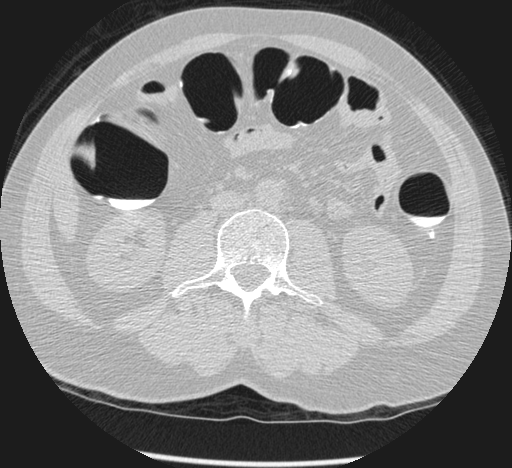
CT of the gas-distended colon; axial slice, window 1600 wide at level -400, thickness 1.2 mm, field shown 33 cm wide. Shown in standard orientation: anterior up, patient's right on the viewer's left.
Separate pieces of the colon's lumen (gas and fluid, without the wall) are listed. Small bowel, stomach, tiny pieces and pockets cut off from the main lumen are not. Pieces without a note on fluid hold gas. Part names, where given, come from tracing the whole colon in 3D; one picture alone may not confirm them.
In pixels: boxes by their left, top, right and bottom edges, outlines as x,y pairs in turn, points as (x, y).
Position: supine (lying on the back), as the fluid layers on the posterior side.
The slice lies about 4 cm above the iliac crests. The open lumen of the colon shows in 4 places.
1. Cecum-ascending junction, on the patient's right: (l=71, t=122, r=167, b=208); 4.5 cm wide; fluid fills about 10%, contrast-tagged, about 1720 HU, up to 8 mm deep, fluid at (l=104, t=196, r=153, b=208).
2. Transverse colon, near the midline: (l=182, t=53, r=241, b=130); 3.2 cm wide.
3. Transverse colon, on the patient's left: outline (266,48,279,49,287,55,278,84,299,74,298,59,304,56,324,63,331,77,334,72,338,73,342,90,336,102,311,122,297,120,290,125,281,122,272,108,275,89,267,88,260,97,254,85,255,56); 3.0 cm wide; gas-filled; some tagged residue lies along the wall.
4. Descending colon, on the patient's left: (l=399, t=173, r=448, b=234); 2.9 cm wide; fluid fills about 25%, tagged bright, near 580 HU, up to 14 mm deep, fluid at (l=406, t=213, r=447, b=234).
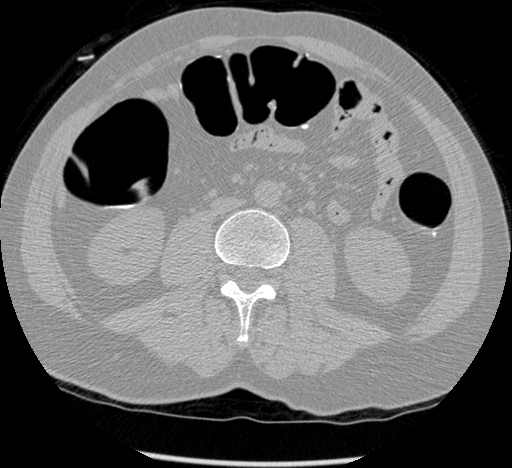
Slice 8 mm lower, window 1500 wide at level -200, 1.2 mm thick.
Colon lumen: 4 pieces.
1. Cecum-ascending junction, on the patient's right: (l=64, t=99, r=168, b=208); 4.8 cm wide; a little fluid, tagged (450 HU), up to 3 mm deep, fluid at (l=112, t=204, r=126, b=208).
2. Transverse colon, on the patient's right: (l=182, t=56, r=236, b=135); 2.8 cm wide.
3. Transverse colon, near the midline: (l=229, t=46, r=334, b=125); 3.2 cm wide.
4. Descending colon, on the patient's left: (l=400, t=173, r=450, b=226); 3.0 cm wide.
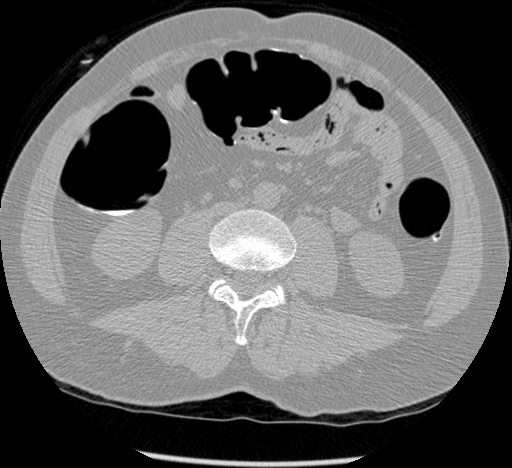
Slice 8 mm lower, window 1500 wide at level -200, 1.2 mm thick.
Colon lumen: 3 pieces.
1. Cecum near the ascending colon, on the patient's right: (l=61, t=100, r=169, b=215); 4.9 cm wide; a little fluid, contrast-tagged, about 920 HU, up to 5 mm deep, fluid at (l=103, t=208, r=133, b=215).
2. Transverse colon, across the midline: outline (262,50,295,54,318,66,329,78,328,95,297,119,283,118,279,105,270,108,271,118,257,126,242,125,243,118,237,114,230,136,232,143,226,144,207,126,201,107,191,97,188,74,198,63,213,59,227,78,230,72,224,59,233,51,247,54,255,72,255,54); 3.4 cm wide; gas, with bright residue at its wall.
3. Descending colon, on the patient's left: (l=400, t=178, r=449, b=236); 3.1 cm wide.